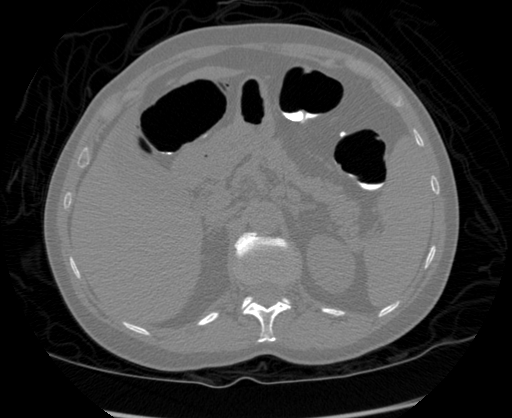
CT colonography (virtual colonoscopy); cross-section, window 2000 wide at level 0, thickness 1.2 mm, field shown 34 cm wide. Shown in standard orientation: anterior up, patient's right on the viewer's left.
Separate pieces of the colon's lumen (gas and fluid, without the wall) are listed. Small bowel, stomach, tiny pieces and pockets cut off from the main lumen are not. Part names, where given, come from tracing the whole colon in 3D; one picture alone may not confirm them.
Boxes give (left top right bottom), outlines (x y x y ...) and points (x y), in pixels.
Patient supine: fluid settles along the back wall.
The slice lies about 12 cm above the top of the iliac crests. 3 separate pieces of colon lumen.
| Part | Side | Place | Width | Content |
| --- | --- | --- | --- | --- |
| hepatic flexure | on the patient's right | (141 80 225 151) | 3.5 cm | filled with gas |
| transverse colon near the left colic (splenic) flexure | on the patient's left | (280 68 342 121) | 3.0 cm | fluid fills about 10%, contrast-tagged, about 1650 HU, up to 9 mm deep, fluid at (283 109 319 121) |
| descending colon near the left colic (splenic) flexure | on the patient's left | (335 130 385 189) | 2.8 cm | fluid fills about 5%, tagged (1100 HU), up to 7 mm deep, fluid at (359 180 383 189) |